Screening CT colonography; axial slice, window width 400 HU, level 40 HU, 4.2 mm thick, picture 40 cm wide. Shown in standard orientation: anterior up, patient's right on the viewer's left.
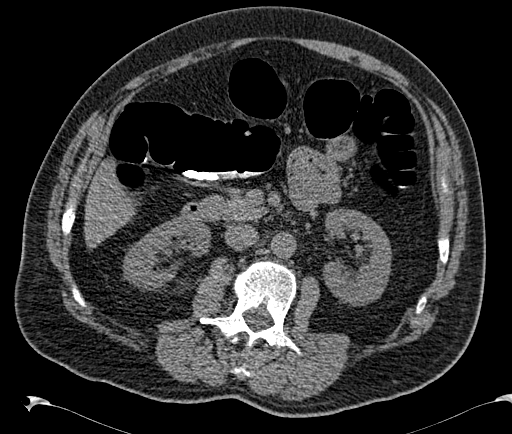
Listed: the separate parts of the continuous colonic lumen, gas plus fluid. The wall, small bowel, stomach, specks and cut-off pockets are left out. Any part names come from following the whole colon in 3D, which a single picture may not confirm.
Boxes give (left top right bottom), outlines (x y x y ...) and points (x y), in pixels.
Position: supine, as the fluid layers on the back side.
Level: about 7 cm above the top of the iliac crests. The open lumen of the colon shows in 8 places.
Transverse colon near the hepatic flexure, on the patient's right, at (111 104 277 178): 4.6 cm wide, fluid fills about 5%, contrast-tagged, about 740 HU, up to 9 mm deep, fluid at (182 168 263 178). Hepatic flexure, on the patient's right, at (120 167 140 183): 1.2 cm wide, gas-filled, no fluid. Transverse colon, near the midline, at (230 60 285 117): 3.8 cm wide, gas-filled, no fluid. Transverse colon, on the patient's left, at (305 81 358 136): 3.9 cm wide, no fluid. Descending colon, on the patient's left, at outline (384 90 394 91 404 98 412 120 411 128 407 132 386 130 388 122 396 115 385 114 378 118 377 125 371 135 364 136 358 133 355 122 363 99 366 96 369 97 370 104 373 105 377 95): 1.9 cm wide, no fluid. Descending colon, on the patient's left, at (381 136 410 151): 1.1 cm wide, no fluid. Descending colon, on the patient's left, at (384 152 413 168): 1.2 cm wide, filled with gas. Descending colon, on the patient's left, at (395 172 410 182): 0.7 cm wide, filled with gas.